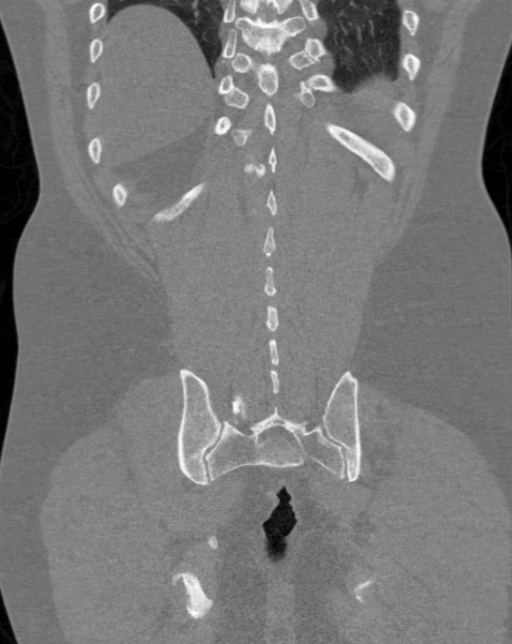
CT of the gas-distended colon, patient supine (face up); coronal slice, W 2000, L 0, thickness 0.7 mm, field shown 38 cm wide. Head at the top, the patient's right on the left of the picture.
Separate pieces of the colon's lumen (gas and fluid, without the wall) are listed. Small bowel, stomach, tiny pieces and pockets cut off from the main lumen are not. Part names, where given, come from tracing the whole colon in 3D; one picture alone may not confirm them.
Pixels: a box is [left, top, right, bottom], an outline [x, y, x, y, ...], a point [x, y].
The open lumen of the colon shows in one place.
1. Rectum: outline [283, 489, 289, 497, 287, 503, 293, 512, 295, 522, 291, 523, 290, 520, 288, 522, 288, 524, 292, 526, 289, 532, 286, 535, 283, 535, 279, 541, 281, 544, 284, 544, 279, 546, 281, 551, 278, 550, 276, 552, 274, 549, 270, 548, 270, 541, 267, 537, 267, 531, 264, 523, 273, 518, 272, 514, 277, 510, 276, 508, 280, 504, 279, 494]; 1.5 cm wide; almost all gas.